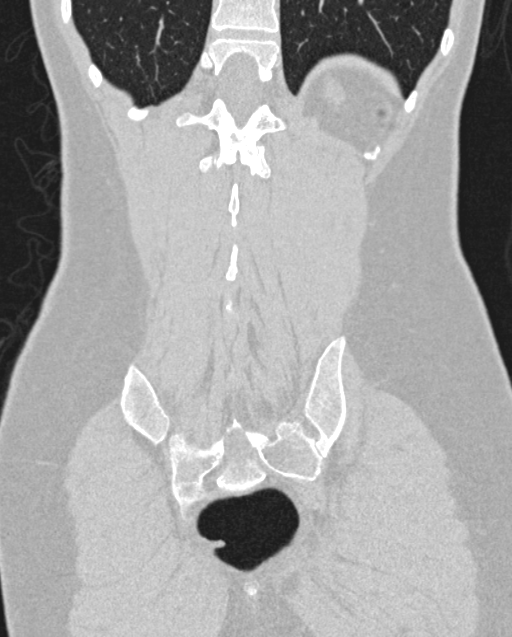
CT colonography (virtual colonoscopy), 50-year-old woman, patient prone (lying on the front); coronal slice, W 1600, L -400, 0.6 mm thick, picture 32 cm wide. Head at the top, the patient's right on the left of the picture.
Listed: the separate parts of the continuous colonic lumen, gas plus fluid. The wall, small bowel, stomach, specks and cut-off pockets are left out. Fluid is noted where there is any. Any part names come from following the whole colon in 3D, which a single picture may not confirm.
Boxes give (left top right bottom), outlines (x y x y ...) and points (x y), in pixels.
The open lumen of the colon shows in one place.
| Part | Side | Place | Width |
| --- | --- | --- | --- |
| rectum near the sigmoid colon | near the midline | (198 490 297 569) | 4.0 cm |